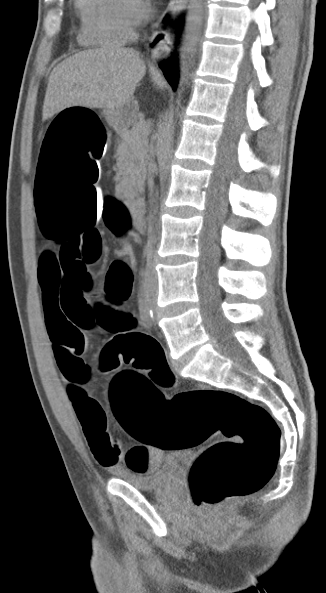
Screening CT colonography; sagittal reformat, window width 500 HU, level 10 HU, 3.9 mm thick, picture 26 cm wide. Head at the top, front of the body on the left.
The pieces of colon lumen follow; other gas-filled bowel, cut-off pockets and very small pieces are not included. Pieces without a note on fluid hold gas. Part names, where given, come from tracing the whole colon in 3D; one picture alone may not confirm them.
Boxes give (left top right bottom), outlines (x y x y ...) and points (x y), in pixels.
Patient supine (lying on the back): fluid settles along the back wall.
The plane lies in the midline. Colon lumen: 2 pieces.
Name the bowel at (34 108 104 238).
Transverse colon running into the hepatic flexure, 5.0 cm wide, under 5% fluid, tagged (820 HU), fluid at (92 182 101 218).
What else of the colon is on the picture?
Stretch from the rectum to the sigmoid colon, outline (124 372 142 376 166 401 181 393 223 392 265 412 277 427 284 446 277 452 271 475 249 493 224 495 215 501 200 499 196 503 190 476 199 458 217 444 244 444 245 439 239 433 227 435 220 427 195 445 180 448 162 448 135 437 121 424 111 403 112 382), 4.1 cm wide, a little fluid, up to 5 mm deep, fluid at (279 444 284 450).